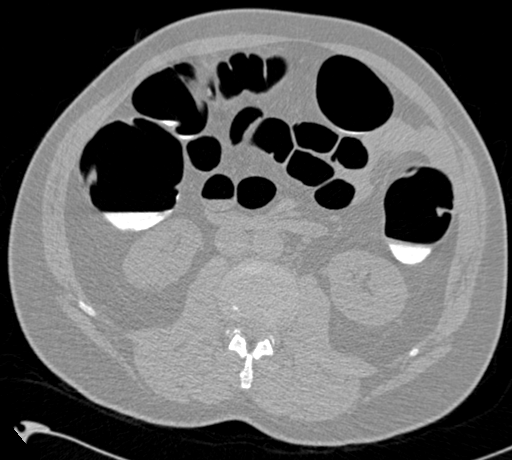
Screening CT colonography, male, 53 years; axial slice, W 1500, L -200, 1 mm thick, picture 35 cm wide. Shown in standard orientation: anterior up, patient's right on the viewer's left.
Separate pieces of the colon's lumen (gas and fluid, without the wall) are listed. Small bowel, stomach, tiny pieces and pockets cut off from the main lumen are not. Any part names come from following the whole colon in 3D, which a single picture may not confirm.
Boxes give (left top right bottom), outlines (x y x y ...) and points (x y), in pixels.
Patient supine (face up): fluid settles along the back wall.
Height: about 7 cm above the iliac crests. 5 separate pieces of colon lumen.
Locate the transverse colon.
On the patient's right, outline (182 63 190 66 193 75 191 77 177 73 177 77 193 99 196 109 202 113 206 106 204 126 186 139 181 138 176 130 181 125 178 119 162 119 143 114 136 109 132 99 136 88 148 77 167 68 173 70 175 65), 3.1 cm wide, under 5% fluid, tagged bright, near 540 HU, up to 4 mm deep, fluid at (180 134 191 139); near the midline, outline (239 53 248 59 251 54 255 55 262 61 262 77 265 82 268 75 268 59 279 58 282 60 284 72 264 90 257 92 243 88 238 93 227 97 220 89 218 66 220 63 225 63 231 71 233 67 230 59), 2.0 cm wide, gas-filled, no fluid; on the patient's left, (317 55 392 130), 4.3 cm wide, gas-filled; some tagged residue lies along the wall.
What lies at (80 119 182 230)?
Cecum-ascending junction, 5.5 cm wide, about 10% fluid, contrast-tagged, about 630 HU, up to 15 mm deep, fluid at (102 209 171 230).
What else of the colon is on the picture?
Descending colon, on the patient's left, (384 168 452 264), 3.5 cm wide, 15% of it is fluid, tagged (670 HU), up to 18 mm deep, fluid at (390 238 427 264).